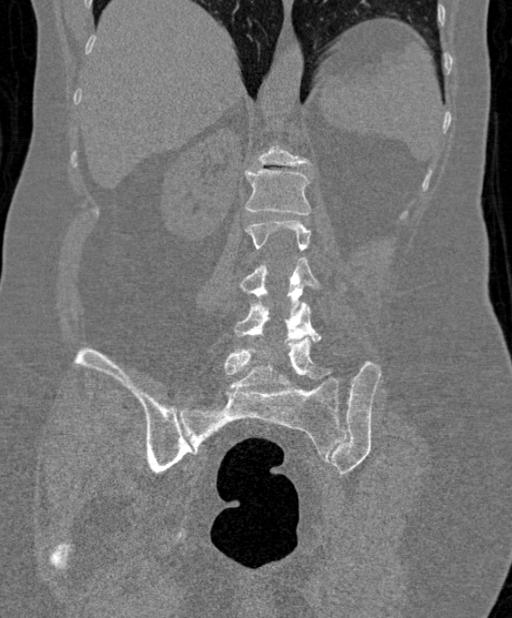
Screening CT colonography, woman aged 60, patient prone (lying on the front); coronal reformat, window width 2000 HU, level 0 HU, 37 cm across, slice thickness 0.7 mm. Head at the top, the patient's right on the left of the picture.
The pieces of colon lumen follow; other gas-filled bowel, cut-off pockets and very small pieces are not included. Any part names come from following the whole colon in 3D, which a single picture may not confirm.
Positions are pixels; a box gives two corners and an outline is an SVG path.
One piece of colon lumen.
Loop of colon, near the midline, at x1=211 y1=438 x2=298 y2=567: 4.7 cm wide, no fluid.